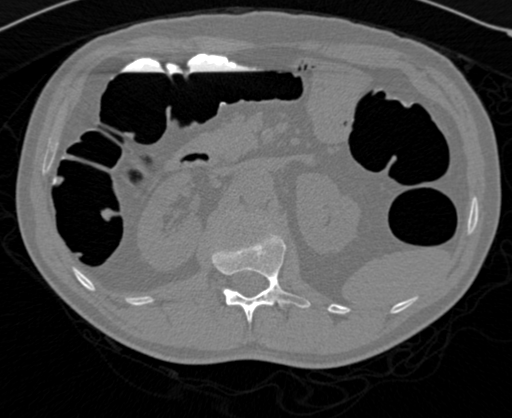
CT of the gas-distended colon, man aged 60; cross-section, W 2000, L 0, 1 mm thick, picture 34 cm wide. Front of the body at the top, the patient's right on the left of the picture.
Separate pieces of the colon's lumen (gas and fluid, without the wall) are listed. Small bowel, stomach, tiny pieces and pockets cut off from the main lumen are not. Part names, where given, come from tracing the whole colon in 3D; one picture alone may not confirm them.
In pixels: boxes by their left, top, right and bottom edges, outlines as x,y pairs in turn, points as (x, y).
Patient prone (lying on the front): fluid settles along the anterior wall.
Level: about 11 cm above the top of the iliac crests. 5 separate pieces of colon lumen.
| Part | Side | Place | Width | Content |
| --- | --- | --- | --- | --- |
| ascending colon near the right colic (hepatic) flexure | on the patient's right | (l=52, t=160, r=122, b=265) | 3.1 cm | gas-filled, no fluid |
| ascending colon | on the patient's right | outline (87,132,98,132,120,148,120,154,112,166,110,167,67,152,71,146,80,143,82,141,81,137) | 1.8 cm | no fluid |
| transverse colon | on the patient's right | outline (200,53,224,56,240,66,255,68,257,73,290,73,299,77,301,92,290,99,220,100,214,115,203,122,193,119,183,125,172,117,172,106,168,104,164,109,165,128,150,143,137,141,134,131,120,130,101,121,102,96,129,63,147,57,182,70) | 4.0 cm | fluid fills about 15%, tagged (980 HU), up to 16 mm deep, fluid at (l=121, t=53, r=256, b=76) |
| transverse colon | on the patient's left | (l=349, t=92, r=448, b=184) | 3.7 cm | gas only |
| descending colon | on the patient's left | (l=389, t=188, r=456, b=245) | 3.7 cm | gas only |
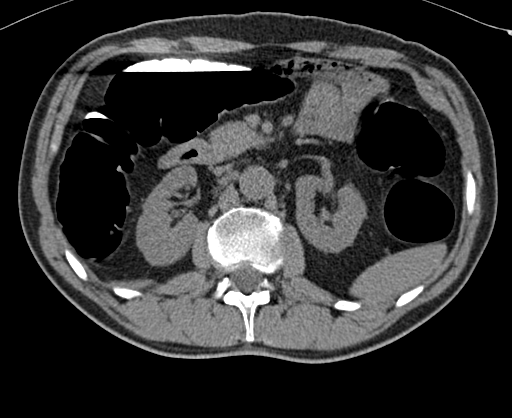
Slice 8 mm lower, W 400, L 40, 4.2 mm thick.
Colon lumen: 5 pieces.
| Part | Side | Place | Width | Content |
| --- | --- | --- | --- | --- |
| ascending colon near the right colic (hepatic) flexure | on the patient's right | (l=58, t=135, r=130, b=256) | 4.2 cm | filled with gas |
| ascending colon | on the patient's right | outline (90,119,101,119,110,122,134,144,135,150,124,150,105,135,88,130,86,128,85,121) | 1.0 cm | gas-filled; some tagged residue lies along the wall |
| transverse colon | on the patient's right | outline (164,59,245,67,285,80,290,87,274,98,223,106,212,121,200,130,196,127,194,134,183,140,173,140,164,131,165,117,161,114,156,119,158,139,142,143,107,103,107,95,115,78,129,67) | 4.3 cm | about 15% fluid, tagged (860 HU), up to 11 mm deep, fluid at (l=124, t=59, r=250, b=74) |
| transverse colon | on the patient's left | (l=361, t=104, r=442, b=173) | 3.6 cm | gas only |
| descending colon | on the patient's left | (l=386, t=182, r=452, b=240) | 3.8 cm | filled with gas |
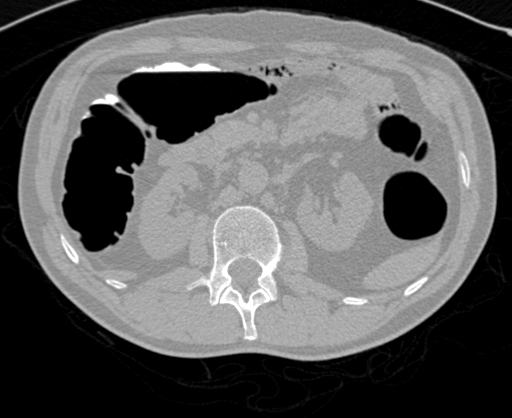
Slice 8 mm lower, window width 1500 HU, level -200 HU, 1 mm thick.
Colon lumen: 4 pieces.
| Part | Side | Place | Width | Content |
| --- | --- | --- | --- | --- |
| ascending colon | on the patient's right | outline (107,94,118,98,119,105,115,102,112,107,139,130,144,146,139,164,130,164,132,172,120,165,114,168,117,174,128,176,132,184,132,204,125,212,122,232,114,230,115,242,89,250,81,240,82,234,66,218,63,201,68,191,64,181,73,143,82,135,82,121,94,115,90,109,93,102) | 4.1 cm | under 5% fluid, contrast-tagged, about 900 HU, up to 9 mm deep, fluid at (l=93, t=94, r=118, b=106) |
| transverse colon | on the patient's right | outline (170,62,187,67,205,63,224,73,254,77,269,89,273,85,275,92,216,114,213,122,202,130,195,130,182,141,168,142,157,136,156,125,146,122,119,94,118,85,137,69) | 4.5 cm | fluid fills about 10%, tagged (770 HU), up to 8 mm deep, fluid at (l=135, t=62, r=223, b=73) |
| transverse colon | on the patient's left | (l=379, t=115, r=419, b=155) | 2.2 cm | gas only |
| descending colon | on the patient's left | (l=384, t=172, r=446, b=239) | 3.9 cm | gas-filled, no fluid |